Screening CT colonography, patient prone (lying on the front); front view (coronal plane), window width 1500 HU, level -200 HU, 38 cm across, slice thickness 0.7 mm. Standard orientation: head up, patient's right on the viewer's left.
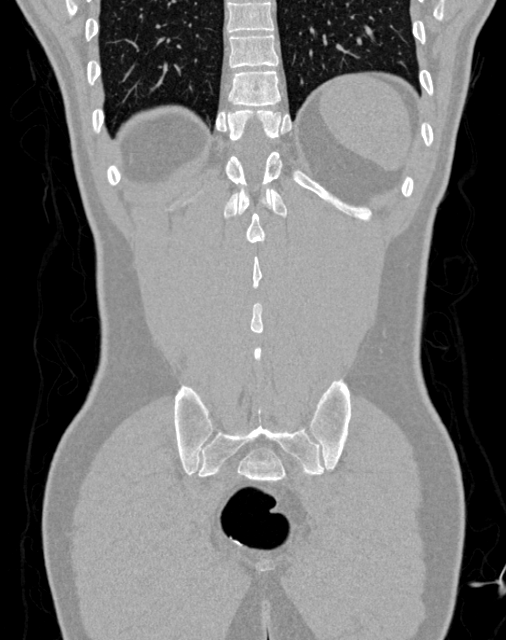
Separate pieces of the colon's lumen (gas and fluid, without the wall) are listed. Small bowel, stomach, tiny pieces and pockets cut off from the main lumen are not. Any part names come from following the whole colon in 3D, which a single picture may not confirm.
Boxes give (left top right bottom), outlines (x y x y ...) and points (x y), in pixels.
One piece of colon lumen.
1. Rectum near the sigmoid colon, near the midline: (221 488 288 548); 3.4 cm wide; filled with gas.